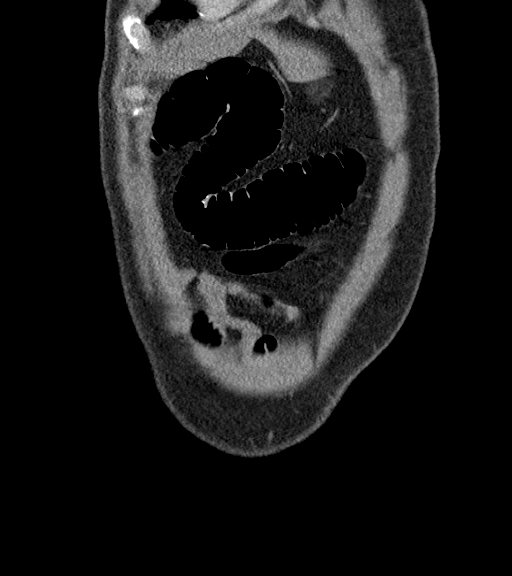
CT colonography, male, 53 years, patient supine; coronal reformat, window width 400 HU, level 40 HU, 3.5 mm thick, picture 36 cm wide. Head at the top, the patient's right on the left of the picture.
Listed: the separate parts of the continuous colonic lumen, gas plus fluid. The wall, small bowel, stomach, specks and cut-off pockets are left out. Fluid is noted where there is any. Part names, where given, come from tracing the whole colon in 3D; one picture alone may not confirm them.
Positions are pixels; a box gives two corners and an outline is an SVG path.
One piece of colon lumen.
1. Transverse colon running into the right colic (hepatic) flexure, across the midline: outline M226 59L246 63L245 77L254 68L274 80L282 98L275 109L281 122L273 128L279 135L270 152L261 158L254 154L251 166L243 165L241 174L233 170V177L197 201L207 209L212 198L217 203L227 193L233 203L242 190L250 201L248 186L263 183L268 172L284 175L286 166L298 164L306 177L305 162L312 170L311 159L327 163L329 155L346 174L340 155L349 161L347 153H353L359 176L351 196L345 204L338 200L339 211L327 221L312 219L303 231L294 221L285 236L274 230V238L268 235L258 245L254 238L251 246H229L225 240L217 247L201 242L181 220L176 195L188 176L184 170L194 166L190 161L204 153L203 146H211L232 105L227 100L210 128L179 144H172L159 125L162 145L156 138L162 101L167 95L175 101L172 87L194 72L209 82L206 70Z; 3.5 cm wide.